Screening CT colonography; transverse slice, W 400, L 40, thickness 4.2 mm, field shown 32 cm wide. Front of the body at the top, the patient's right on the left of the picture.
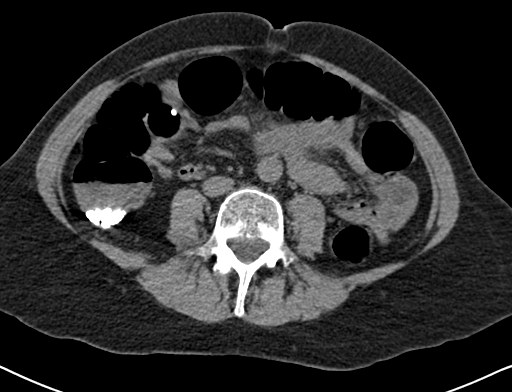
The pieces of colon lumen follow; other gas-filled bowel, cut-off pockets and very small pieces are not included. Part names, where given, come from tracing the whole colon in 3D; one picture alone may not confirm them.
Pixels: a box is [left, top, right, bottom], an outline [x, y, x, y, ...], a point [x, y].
Patient supine (face up): fluid settles along the posterior wall.
Level: about 2 cm above the iliac crests. The open lumen of the colon shows in 5 places.
1. Hepatic flexure running into the ascending colon, on the patient's right: outline [130, 85, 145, 93, 151, 88, 155, 106, 168, 109, 176, 126, 168, 134, 158, 133, 149, 121, 151, 110, 143, 112, 139, 119, 146, 143, 140, 151, 128, 147, 122, 155, 144, 165, 152, 190, 139, 206, 113, 225, 99, 224, 85, 212, 73, 192, 78, 180, 76, 171, 89, 162, 92, 171, 83, 180, 103, 180, 107, 175, 103, 164, 114, 158, 91, 155, 87, 136, 96, 126, 116, 130, 101, 122, 99, 115, 108, 100, 114, 101, 117, 94, 124, 95, 123, 89]; 2.9 cm wide; about 35% fluid, up to 30 mm deep, fluid at [73, 178, 152, 225].
2. Transverse colon, near the midline: [182, 58, 240, 108]; 3.1 cm wide; gas only.
3. Transverse colon, on the patient's left: [265, 64, 358, 118]; 2.9 cm wide; no fluid.
4. Descending colon, on the patient's left: [334, 231, 362, 259]; 1.6 cm wide; gas only.
5. Transverse colon, on the patient's left: [365, 123, 411, 169]; 2.5 cm wide; gas only.